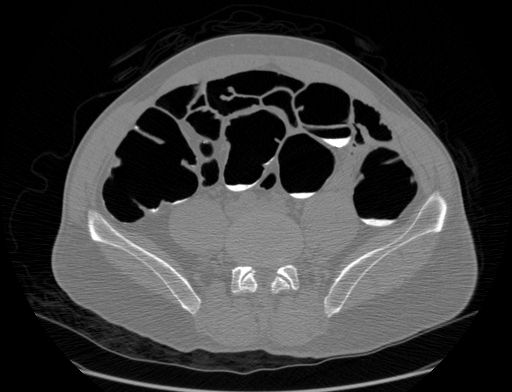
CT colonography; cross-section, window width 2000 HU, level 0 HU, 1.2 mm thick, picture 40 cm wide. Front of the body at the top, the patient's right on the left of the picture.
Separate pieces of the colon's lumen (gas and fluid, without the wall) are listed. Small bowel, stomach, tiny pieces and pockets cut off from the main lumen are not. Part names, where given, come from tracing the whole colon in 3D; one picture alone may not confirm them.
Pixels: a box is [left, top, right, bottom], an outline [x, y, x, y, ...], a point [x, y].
Position: supine (face up), as the fluid layers on the posterior side.
Level: about 3 cm below the top of the iliac crests. The open lumen of the colon shows in 7 places.
Cecum-ascending junction, on the patient's right, at outline [150, 108, 176, 123, 195, 161, 189, 163, 182, 158, 179, 164, 195, 175, 197, 185, 180, 202, 162, 198, 155, 211, 132, 197, 143, 214, 133, 221, 122, 221, 107, 208, 104, 184, 114, 177, 112, 169, 122, 164, 116, 151, 130, 131, 159, 145, 165, 143, 137, 124]: 4.6 cm wide, gas-filled; some tagged residue lies along the wall. Cecum, on the patient's right, at [201, 144, 211, 155]: 0.7 cm wide, no fluid. Sigmoid colon, near the midline, at [224, 110, 284, 190]: 3.4 cm wide, fluid fills about 5%, tagged bright, near 1040 HU, up to 6 mm deep, fluid at [227, 183, 253, 190]. Sigmoid colon, on the patient's left, at [279, 134, 333, 198]: 3.9 cm wide, fluid fills about 5%, tagged bright, near 1030 HU, up to 5 mm deep, fluid at [290, 192, 314, 198]. Sigmoid colon, on the patient's left, at [295, 83, 349, 124]: 3.1 cm wide, gas only. Sigmoid colon, on the patient's left, at outline [341, 128, 348, 128, 349, 130, 349, 140, 346, 144, 342, 146, 332, 145, 324, 141, 322, 136, 310, 131]: 1.4 cm wide, 40% of it is fluid, contrast-tagged, about 1260 HU, up to 9 mm deep, fluid at [323, 136, 349, 146]. Junction of the sigmoid and descending colon, on the patient's left, at [353, 148, 416, 225]: 3.9 cm wide, fluid fills about 5%, tagged (880 HU), up to 7 mm deep, fluid at [362, 217, 393, 225].